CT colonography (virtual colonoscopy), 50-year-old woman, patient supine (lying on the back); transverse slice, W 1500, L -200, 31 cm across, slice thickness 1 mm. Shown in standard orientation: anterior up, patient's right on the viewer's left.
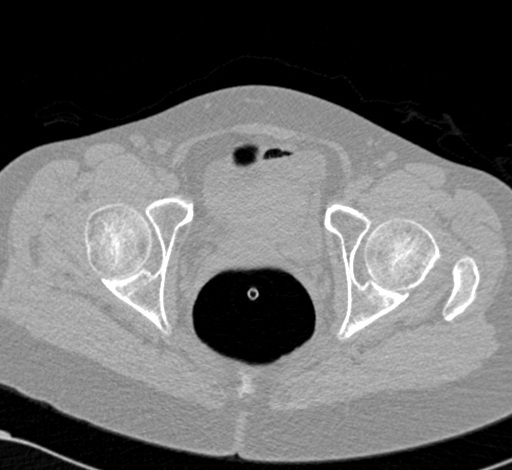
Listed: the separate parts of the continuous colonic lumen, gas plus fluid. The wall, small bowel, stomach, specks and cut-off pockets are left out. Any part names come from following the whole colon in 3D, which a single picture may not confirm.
Positions are pixels; a box gives two corners and an outline is an SVG path.
Height: about 15 cm below the top of the iliac crests. The open lumen of the colon shows in 2 places.
1. Loop of colon, across the midline: x1=193 y1=270 x2=314 y2=362; 5.6 cm wide; filled with gas.
2. Loop of colon, near the midline: x1=235 y1=147 x2=254 y2=163; 0.8 cm wide; filled with gas.